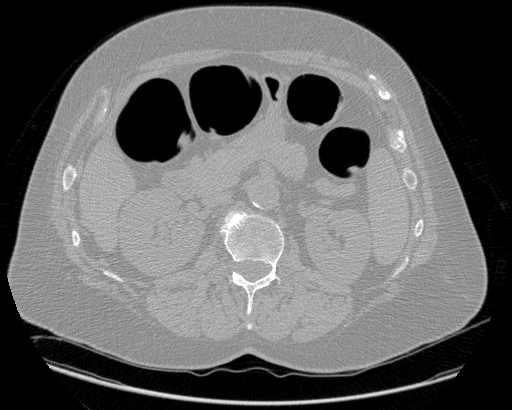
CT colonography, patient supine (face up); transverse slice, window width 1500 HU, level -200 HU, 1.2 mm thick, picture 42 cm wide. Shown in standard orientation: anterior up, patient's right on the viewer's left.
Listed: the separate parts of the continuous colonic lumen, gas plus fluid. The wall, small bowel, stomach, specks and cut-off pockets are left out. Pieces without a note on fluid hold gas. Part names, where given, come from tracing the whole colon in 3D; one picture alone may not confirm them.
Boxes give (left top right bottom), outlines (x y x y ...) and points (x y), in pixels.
The slice lies about 6 cm above the top of the iliac crests. 4 separate pieces of colon lumen.
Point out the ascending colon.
On the patient's right, (116 79 190 161), 5.1 cm wide.
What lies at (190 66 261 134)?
Transverse colon near the right colic (hepatic) flexure, 5.0 cm wide.
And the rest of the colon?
Transverse colon, on the patient's left, (287 75 339 124), 3.8 cm wide.
Descending colon, on the patient's left, (319 127 368 176), 3.2 cm wide.
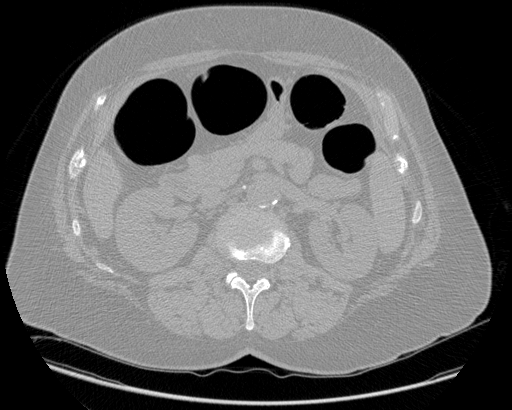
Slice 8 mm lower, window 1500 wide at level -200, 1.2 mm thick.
4 separate pieces of colon lumen.
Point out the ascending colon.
On the patient's right, (114 79 194 164), 5.8 cm wide.
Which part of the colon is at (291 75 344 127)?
Transverse colon, 4.0 cm wide.
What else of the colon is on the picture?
Transverse colon near the right colic (hepatic) flexure, near the midline, (192 65 266 134), 5.1 cm wide.
Descending colon, on the patient's left, (323 124 374 172), 3.5 cm wide.
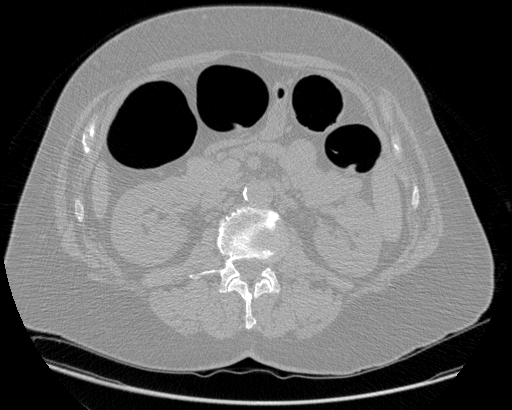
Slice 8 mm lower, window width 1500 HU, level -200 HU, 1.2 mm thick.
4 separate pieces of colon lumen.
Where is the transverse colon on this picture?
Near the midline, (197 65 268 130), 4.7 cm wide; on the patient's left, (293 75 341 130), 3.8 cm wide.
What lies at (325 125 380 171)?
Descending colon, 3.1 cm wide.
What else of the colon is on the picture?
Ascending colon, on the patient's right, (107 81 196 168), 6.2 cm wide.